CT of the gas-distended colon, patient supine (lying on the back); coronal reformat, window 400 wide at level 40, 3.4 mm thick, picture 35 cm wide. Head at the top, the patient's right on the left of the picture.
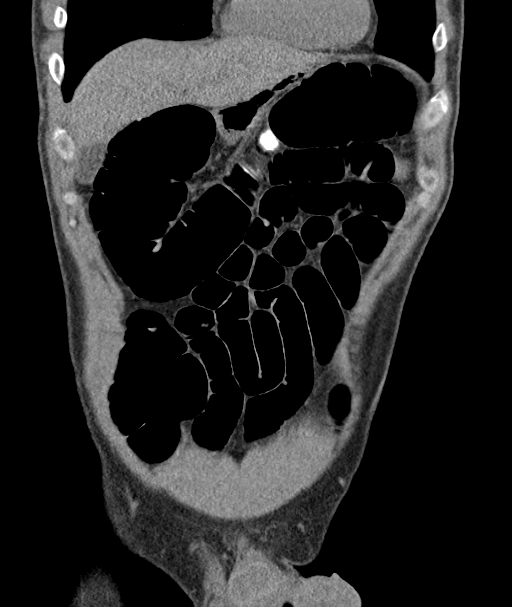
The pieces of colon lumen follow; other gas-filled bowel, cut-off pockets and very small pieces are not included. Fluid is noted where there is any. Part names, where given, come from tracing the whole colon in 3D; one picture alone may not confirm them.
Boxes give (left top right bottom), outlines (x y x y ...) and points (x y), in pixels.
The open lumen of the colon shows in 5 places.
| Part | Side | Place | Width | Content |
| --- | --- | --- | --- | --- |
| transverse colon running into the hepatic flexure | on the patient's right | outline (180 106 208 113 213 137 201 166 185 167 185 179 165 178 167 184 182 183 185 197 161 234 145 240 154 243 148 252 159 253 179 222 187 228 183 218 189 211 196 214 194 205 216 188 236 198 248 219 241 239 213 271 187 292 159 300 136 293 118 271 101 239 103 229 95 226 91 202 95 194 106 195 95 182 102 169 110 170 108 158 118 158 109 150 113 139) | 4.5 cm | gas |
| cecum | on the patient's right | (111 327 205 458) | 4.5 cm | gas |
| upper cecum or lowest ascending colon | on the patient's right | (131 313 162 325) | 0.9 cm | gas |
| transverse colon | on the patient's left | (270 64 412 145) | 4.9 cm | gas, with bright residue at its wall |
| sigmoid colon | on the patient's left | (335 391 344 411) | 0.6 cm | gas |